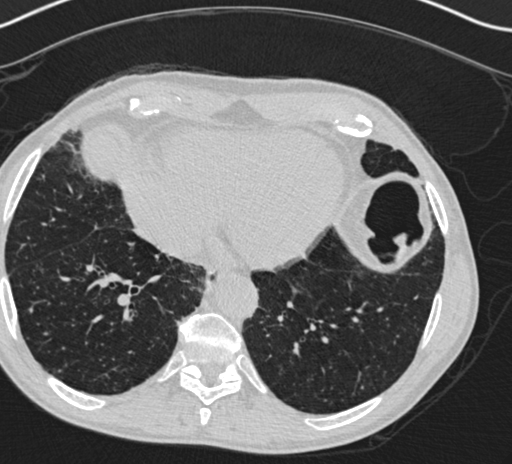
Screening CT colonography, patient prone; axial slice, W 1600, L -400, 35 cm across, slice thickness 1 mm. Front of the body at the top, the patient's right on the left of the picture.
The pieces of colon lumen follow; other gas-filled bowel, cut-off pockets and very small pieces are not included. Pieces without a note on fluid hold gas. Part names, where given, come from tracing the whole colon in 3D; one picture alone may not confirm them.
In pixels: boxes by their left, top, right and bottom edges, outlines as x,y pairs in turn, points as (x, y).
Level: about 21 cm above the iliac crests. Colon lumen: one piece.
1. Splenic flexure, on the patient's left: outline (390,182,403,182,413,189,418,203,416,216,422,232,409,244,406,232,394,235,391,240,397,249,392,253,388,251,381,254,379,256,382,258,392,257,392,260,382,262,369,245,369,239,373,239,376,234,365,219,376,190); 3.2 cm wide.